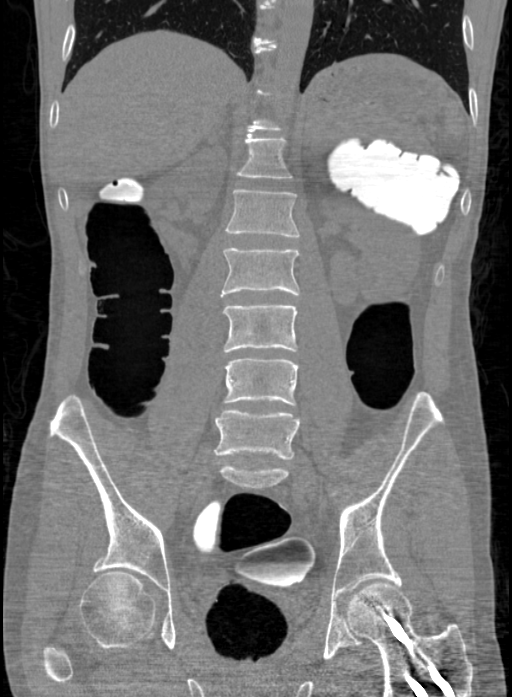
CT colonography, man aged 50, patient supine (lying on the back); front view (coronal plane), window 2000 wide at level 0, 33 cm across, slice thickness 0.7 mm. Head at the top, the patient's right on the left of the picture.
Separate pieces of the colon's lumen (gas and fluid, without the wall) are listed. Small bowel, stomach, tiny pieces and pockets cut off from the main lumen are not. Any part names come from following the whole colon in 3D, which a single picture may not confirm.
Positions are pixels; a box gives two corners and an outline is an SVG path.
The open lumen of the colon shows in 8 places.
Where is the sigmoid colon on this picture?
On the patient's right, x1=193 y1=500 x2=220 y2=551, 1.5 cm wide, filled with fluid, contrast-tagged, about 1190 HU; near the midline, x1=220 y1=494 x2=290 y2=551, 3.3 cm wide, gas only; near the midline, x1=234 y1=538 x2=313 y2=585, 2.7 cm wide, part gas, part fluid.
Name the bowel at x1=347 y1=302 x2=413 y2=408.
Descending colon near the sigmoid colon, 4.2 cm wide, gas-filled, no fluid.
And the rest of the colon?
Ascending colon, on the patient's right, x1=86 y1=203 x2=172 y2=416, 4.5 cm wide, a trace of fluid.
Ascending colon, on the patient's right, x1=99 y1=178 x2=144 y2=202, 1.7 cm wide, filled with fluid, tagged (810 HU).
Rectum, near the midline, x1=207 y1=585 x2=286 y2=660, 4.1 cm wide, filled with gas.
Transverse colon, on the patient's left, x1=333 y1=138 x2=458 y2=234, 4.6 cm wide, fluid-filled, almost no gas, contrast-tagged, about 1100 HU.